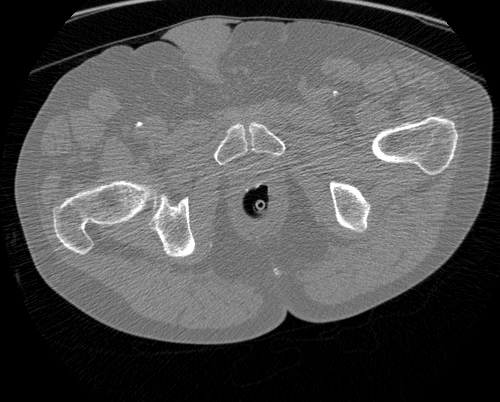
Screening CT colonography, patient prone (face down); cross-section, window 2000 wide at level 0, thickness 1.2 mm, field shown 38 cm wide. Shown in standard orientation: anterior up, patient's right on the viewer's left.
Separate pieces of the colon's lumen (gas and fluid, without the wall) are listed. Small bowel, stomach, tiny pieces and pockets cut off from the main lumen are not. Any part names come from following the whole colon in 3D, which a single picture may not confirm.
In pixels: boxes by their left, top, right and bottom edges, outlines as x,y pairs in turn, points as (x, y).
Level: about 18 cm below the iliac crests. The open lumen of the colon shows in one place.
1. Rectum, near the midline: outline (262,185,266,186,266,196,264,197,267,198,267,200,265,201,261,198,256,199,254,203,251,204,252,210,256,214,252,215,247,212,244,207,244,200,247,199,244,198,249,191,256,190); 0.9 cm wide; gas-filled; some tagged residue lies along the wall.